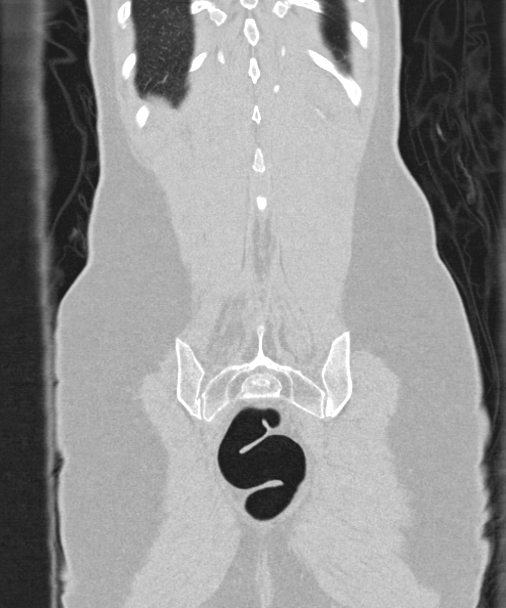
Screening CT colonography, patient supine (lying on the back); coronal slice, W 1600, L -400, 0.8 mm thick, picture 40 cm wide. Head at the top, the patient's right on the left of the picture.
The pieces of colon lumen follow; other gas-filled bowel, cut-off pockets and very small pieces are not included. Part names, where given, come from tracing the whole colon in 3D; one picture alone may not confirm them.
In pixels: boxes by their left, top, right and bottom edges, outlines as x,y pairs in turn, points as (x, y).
Colon lumen: one piece.
1. Stretch from the rectum to the sigmoid colon, near the midline: outline (249,408,275,411,278,423,271,426,262,418,264,433,243,445,239,453,269,436,279,435,296,443,304,458,303,477,289,502,269,518,254,517,246,508,248,497,284,482,273,478,239,487,225,477,218,460,220,445,233,420); 3.4 cm wide; filled with gas.